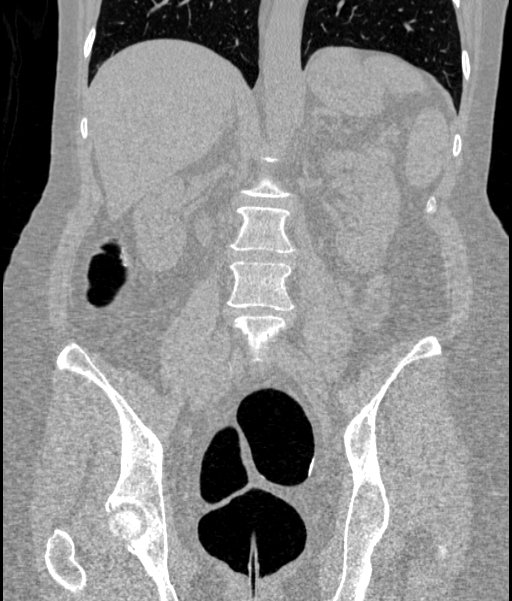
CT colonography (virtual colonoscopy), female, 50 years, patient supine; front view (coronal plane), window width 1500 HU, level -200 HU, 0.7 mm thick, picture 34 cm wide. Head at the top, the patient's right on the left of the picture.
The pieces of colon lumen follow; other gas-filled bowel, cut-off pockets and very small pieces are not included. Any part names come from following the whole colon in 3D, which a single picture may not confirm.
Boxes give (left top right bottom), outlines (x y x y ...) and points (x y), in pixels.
The open lumen of the colon shows in 4 places.
Ascending colon, on the patient's right, at (88 244 124 305): 2.3 cm wide, filled with gas. Rectum, across the midline, at (198 490 305 576): 3.3 cm wide, no fluid. Rectosigmoid region, near the midline, at (201 428 247 502): 2.8 cm wide, gas only. Sigmoid colon near the rectum, near the midline, at (237 389 313 484): 4.2 cm wide, gas, with bright residue at its wall.